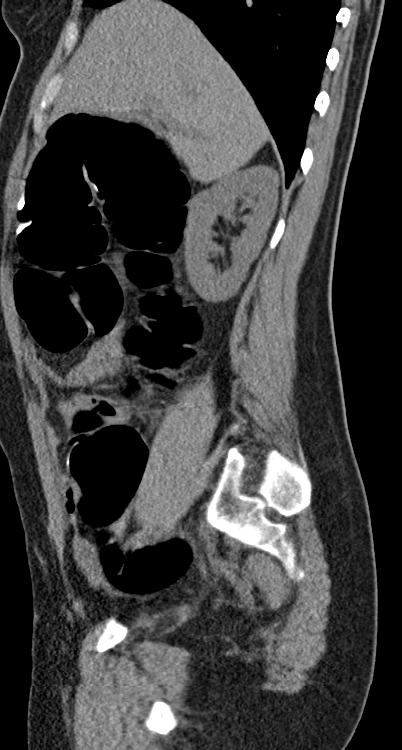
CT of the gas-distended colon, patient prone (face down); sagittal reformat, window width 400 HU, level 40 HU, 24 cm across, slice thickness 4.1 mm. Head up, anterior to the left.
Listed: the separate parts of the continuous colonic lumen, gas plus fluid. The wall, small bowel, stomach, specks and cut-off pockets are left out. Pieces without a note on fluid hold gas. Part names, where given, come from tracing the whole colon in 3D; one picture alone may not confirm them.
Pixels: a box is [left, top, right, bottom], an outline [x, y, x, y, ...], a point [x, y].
The plane lies 6 cm right of the midline. Colon lumen: 7 pieces.
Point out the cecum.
[71, 426, 145, 521], 3.7 cm wide.
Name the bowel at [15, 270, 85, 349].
Transverse colon, 2.8 cm wide.
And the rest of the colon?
Stretch from the transverse colon to the ascending colon, [18, 115, 189, 268], 4.4 cm wide, under 5% fluid, tagged bright, near 980 HU, up to 4 mm deep, fluid at [19, 193, 25, 208].
Transverse colon, outline [94, 266, 103, 266, 107, 269, 120, 292, 120, 308, 111, 326, 104, 332, 97, 331, 85, 304, 86, 296, 71, 276, 71, 273], 2.1 cm wide.
Sigmoid colon, [118, 545, 185, 589], 2.1 cm wide.
Ascending colon, [129, 254, 163, 283], 1.6 cm wide.
Ascending colon, outline [154, 298, 160, 299, 173, 310, 185, 311, 184, 313, 193, 325, 193, 334, 188, 338, 180, 339, 176, 346, 181, 350, 185, 348, 188, 353, 165, 354, 164, 356, 162, 354, 155, 358, 135, 349, 136, 337, 145, 333, 149, 336, 156, 335, 154, 325, 163, 320, 155, 315, 155, 311, 149, 305, 149, 301], 1.7 cm wide.